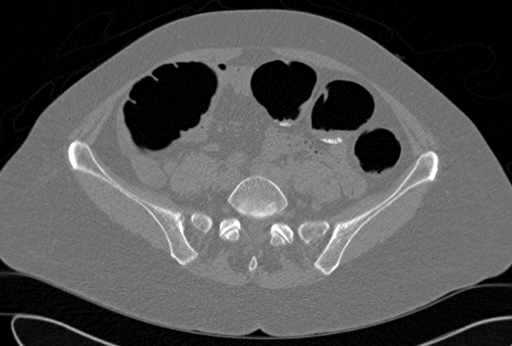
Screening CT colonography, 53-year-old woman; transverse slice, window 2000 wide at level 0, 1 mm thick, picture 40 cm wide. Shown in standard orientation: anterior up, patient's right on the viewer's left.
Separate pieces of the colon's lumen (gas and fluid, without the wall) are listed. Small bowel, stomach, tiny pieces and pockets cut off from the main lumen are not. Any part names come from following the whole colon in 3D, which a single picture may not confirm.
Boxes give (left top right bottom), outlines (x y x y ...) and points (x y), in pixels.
The fluid lies against the posterior wall of the bowel, so the patient is supine (lying on the back).
Level: about 3 cm below the iliac crests. 4 separate pieces of colon lumen.
1. Cecum near the ascending colon, on the patient's right: (124 62 216 149); 4.3 cm wide; no fluid.
2. Transverse colon, near the midline: (251 60 315 120); 3.7 cm wide; gas only.
3. Transverse colon, on the patient's left: (312 81 373 145); 3.5 cm wide; about 20% fluid, up to 14 mm deep, fluid at (312 128 353 145).
4. Junction of the sigmoid and descending colon, on the patient's left: (355 129 399 172); 3.0 cm wide; gas-filled, no fluid.
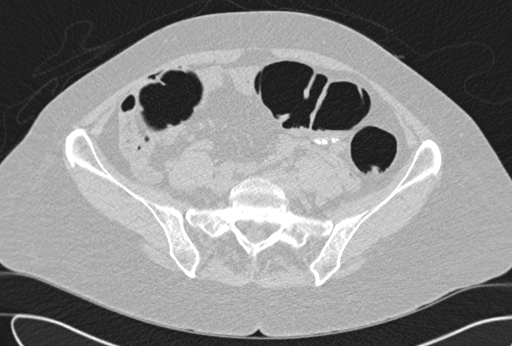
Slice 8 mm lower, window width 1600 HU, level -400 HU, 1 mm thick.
The open lumen of the colon shows in 4 places.
1. Cecum near the ascending colon, on the patient's right: (140 71 201 128); 3.0 cm wide; no fluid.
2. Transverse colon, on the patient's left: outline (284 61 303 64 312 70 302 90 305 100 310 95 316 75 326 78 308 115 307 127 301 124 284 127 283 123 290 117 290 113 277 113 275 117 263 101 260 83 256 90 257 75 265 67); 3.4 cm wide; gas-filled, no fluid.
3. Transverse colon, on the patient's left: outline (337 82 355 85 362 100 363 89 369 99 368 110 360 120 346 130 347 133 341 142 320 145 312 140 306 130 312 129 330 84); 3.1 cm wide; 20% of it is fluid, up to 14 mm deep, fluid at (306 128 348 145).
4. Junction of the sigmoid and descending colon, on the patient's left: (351 127 395 172); 2.9 cm wide; gas-filled, no fluid.
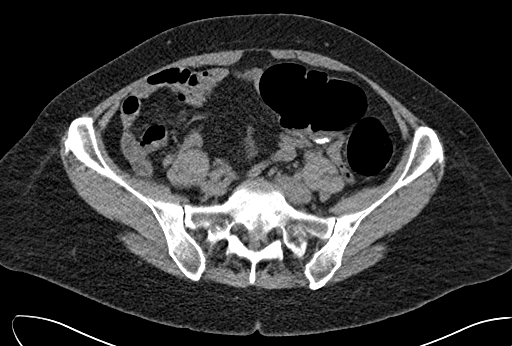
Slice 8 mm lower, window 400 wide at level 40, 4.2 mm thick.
The open lumen of the colon shows in 2 places.
1. Transverse colon, on the patient's left: outline (287 64 301 67 300 75 305 82 311 72 323 73 326 86 339 81 362 92 364 109 339 129 337 139 317 142 310 121 300 127 284 126 281 113 265 100 260 88 263 75 275 66); 3.6 cm wide; 5% of it is fluid, up to 12 mm deep, fluid at (313 128 339 142).
2. Junction of the sigmoid and descending colon, on the patient's left: (348 120 388 172); 2.7 cm wide; no fluid.